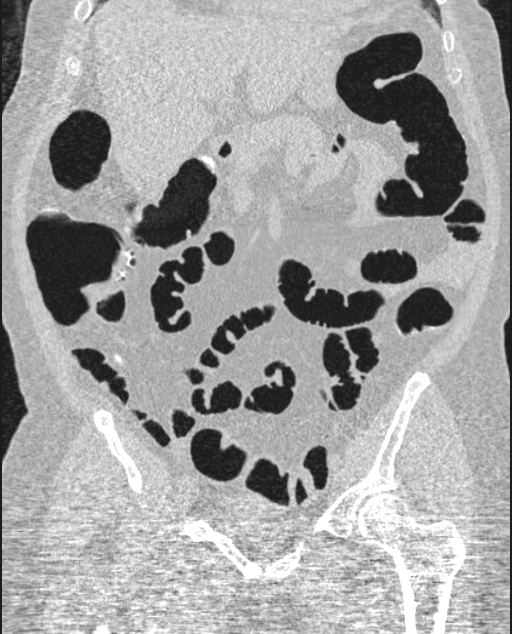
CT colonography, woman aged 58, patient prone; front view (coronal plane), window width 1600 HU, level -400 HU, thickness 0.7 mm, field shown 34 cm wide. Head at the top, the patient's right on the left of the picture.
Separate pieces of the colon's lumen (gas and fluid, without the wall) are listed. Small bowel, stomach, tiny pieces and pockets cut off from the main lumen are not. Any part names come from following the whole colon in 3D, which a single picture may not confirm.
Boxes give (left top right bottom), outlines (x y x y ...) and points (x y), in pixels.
The open lumen of the colon shows in 9 places.
1. Loop of colon, on the patient's right: outline (38 217 43 221 67 218 64 220 68 223 94 223 116 233 112 233 119 249 115 250 107 278 79 287 87 308 70 324 55 319 38 283 27 244 29 225); 4.4 cm wide; no fluid.
2. Loop of colon, on the patient's right: (50 112 110 188); 3.6 cm wide; gas only.
3. Loop of colon, on the patient's right: outline (192 159 201 162 215 177 215 184 206 199 206 215 196 232 186 228 185 238 164 248 146 241 140 243 127 229 131 226 127 207 132 202 140 206 136 216 137 222 141 223 145 209 149 205 159 208 169 181 186 161); 3.0 cm wide; gas-filled; some tagged residue lies along the wall.
4. Loop of colon, near the midline: (191 429 244 480); 1.9 cm wide; no fluid.
5. Loop of colon, near the midline: outline (260 459 264 459 275 465 280 478 283 478 287 474 285 484 285 491 288 497 287 503 282 503 282 500 278 502 271 500 261 492 247 486 247 480); 1.9 cm wide; gas only.
6. Loop of colon, on the patient's left: (296 480 306 502); 0.6 cm wide; filled with gas.
7. Loop of colon, on the patient's left: (304 446 326 488); 1.3 cm wide; gas-filled, no fluid.
8. Loop of colon, on the patient's left: outline (404 33 419 40 421 55 415 67 387 78 377 77 371 83 381 90 390 82 418 74 429 80 443 97 447 115 464 144 467 171 458 183 462 187 460 193 442 214 388 215 378 209 378 196 387 199 384 187 389 181 404 179 417 198 424 197 418 182 406 171 408 156 418 155 420 144 417 140 407 141 395 119 377 123 352 111 336 86 346 57 379 36); 3.4 cm wide; no fluid.
9. Loop of colon, on the patient's left: (397 289 451 331); 2.3 cm wide; no fluid.